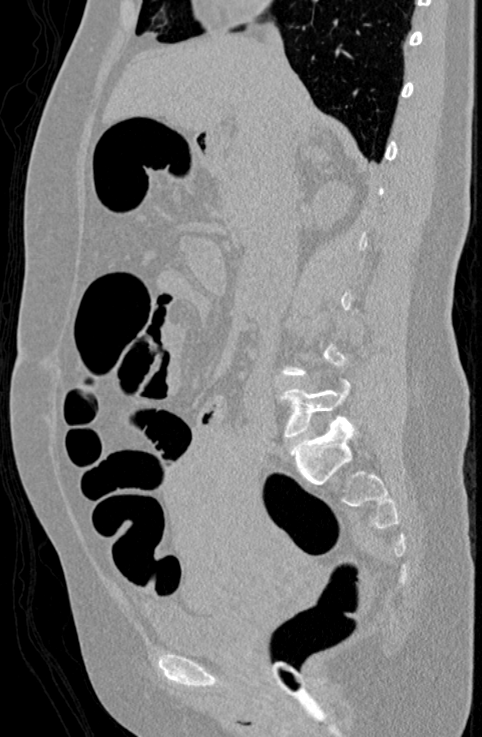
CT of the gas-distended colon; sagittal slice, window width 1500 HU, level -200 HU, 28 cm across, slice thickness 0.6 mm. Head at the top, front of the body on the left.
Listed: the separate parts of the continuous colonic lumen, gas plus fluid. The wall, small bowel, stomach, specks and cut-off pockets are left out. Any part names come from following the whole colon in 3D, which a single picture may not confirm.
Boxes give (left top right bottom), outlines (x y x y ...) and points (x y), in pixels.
Patient supine: fluid settles along the back wall.
The plane lies 3 cm right of the midline. 5 separate pieces of colon lumen.
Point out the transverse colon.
(75 273 149 373), 3.9 cm wide, gas only; transverse colon running into the hepatic flexure, (94 117 189 211), 3.0 cm wide, no fluid.
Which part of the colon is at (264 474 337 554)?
Upper rectum or lowest sigmoid colon, 2.8 cm wide, gas-filled, no fluid.
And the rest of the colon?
Sigmoid colon, outline (115 495 151 497 160 506 163 529 152 556 159 561 172 555 178 561 179 579 171 593 158 594 155 574 144 585 137 585 115 563 113 546 133 521 124 519 111 535 100 533 93 522 96 506), 2.3 cm wide, no fluid.
Rectum, outline (342 565 356 569 356 579 361 579 371 590 366 608 342 613 354 622 353 630 334 645 307 655 298 669 289 662 272 660 274 632 297 614 315 607 331 576), 2.5 cm wide, about 10% fluid, untagged (0 HU), up to 10 mm deep, fluid at (355 579 371 610).